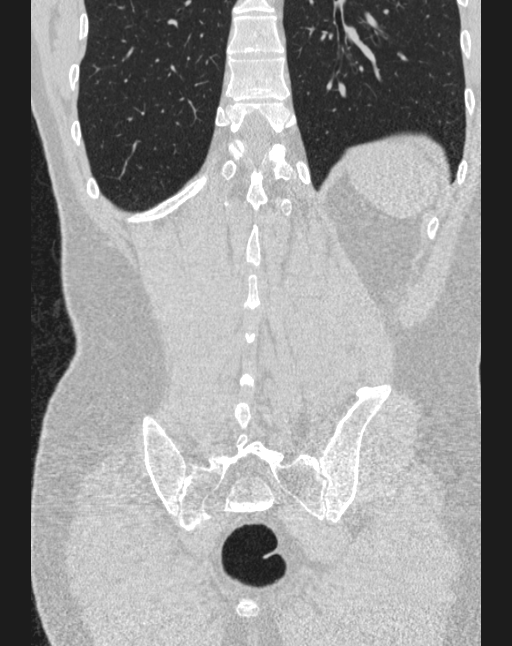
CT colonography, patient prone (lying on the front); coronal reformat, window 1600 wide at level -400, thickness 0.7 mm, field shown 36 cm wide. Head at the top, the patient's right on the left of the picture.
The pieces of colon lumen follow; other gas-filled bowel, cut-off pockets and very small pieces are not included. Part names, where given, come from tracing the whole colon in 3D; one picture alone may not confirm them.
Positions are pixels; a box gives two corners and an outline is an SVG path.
The open lumen of the colon shows in one place.
1. Rectum, near the midline: x1=223 y1=525 x2=284 y2=585; 2.7 cm wide; gas-filled, no fluid.